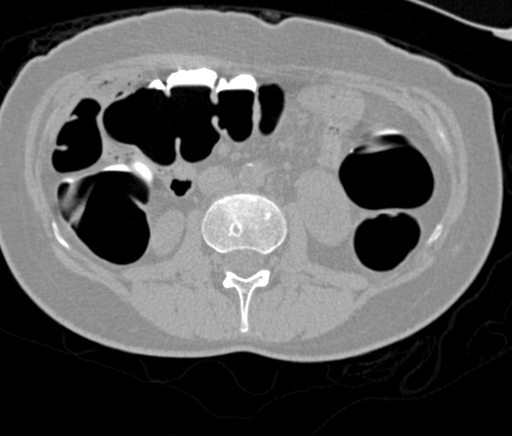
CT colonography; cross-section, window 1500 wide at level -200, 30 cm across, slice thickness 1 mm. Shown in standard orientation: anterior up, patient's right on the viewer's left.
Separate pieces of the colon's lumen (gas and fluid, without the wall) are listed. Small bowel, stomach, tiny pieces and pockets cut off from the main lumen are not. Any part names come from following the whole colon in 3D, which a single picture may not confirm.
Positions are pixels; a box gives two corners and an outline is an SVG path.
Patient prone (lying on the front): fluid settles along the anterior wall.
The slice lies about 7 cm above the iliac crests. Colon lumen: 5 pieces.
1. Ascending colon near the right colic (hepatic) flexure, on the patient's right: x1=72 y1=159 x2=154 y2=263; 3.7 cm wide; about 10% fluid, tagged bright, near 640 HU, fluid at x1=101 y1=159 x2=154 y2=181.
2. Transverse colon near the right colic (hepatic) flexure, on the patient's right: outline M202 67L226 81L241 74L253 77L251 129L244 139L235 140L213 114L210 123L218 139L205 157L185 159L181 138L176 136L174 159L162 164L136 144L120 141L107 131L103 118L111 104L141 88L148 90L155 80L166 84L173 73Z; 3.5 cm wide; fluid fills about 15%, tagged (880 HU), up to 16 mm deep, fluid at x1=149 y1=67 x2=255 y2=93.
3. Transverse colon, near the midline: x1=259 y1=85 x2=282 y2=133; 1.4 cm wide; gas-filled, no fluid.
4. Transverse colon, on the patient's left: x1=339 y1=129 x2=432 y2=208; 3.5 cm wide; under 5% fluid, tagged (360 HU), up to 5 mm deep, fluid at x1=376 y1=129 x2=400 y2=136.
5. Descending colon, on the patient's left: x1=355 y1=214 x2=419 y2=270; 3.0 cm wide; filled with gas.